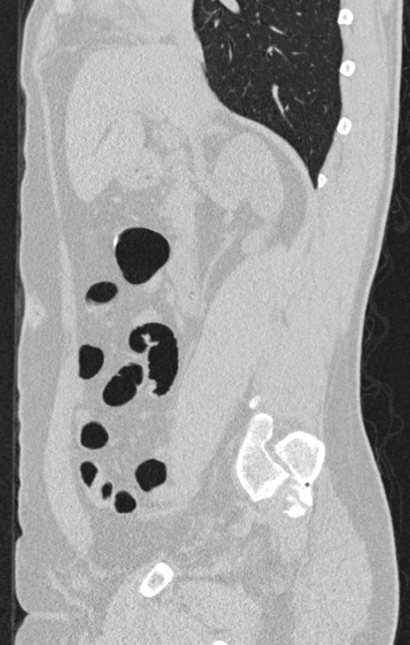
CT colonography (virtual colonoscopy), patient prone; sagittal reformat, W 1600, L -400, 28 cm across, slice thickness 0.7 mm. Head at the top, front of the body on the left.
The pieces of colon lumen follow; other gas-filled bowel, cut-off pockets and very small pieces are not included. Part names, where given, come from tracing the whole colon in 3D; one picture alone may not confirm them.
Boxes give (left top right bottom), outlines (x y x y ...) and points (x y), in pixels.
The plane lies 4 cm right of the midline. The open lumen of the colon shows in one place.
1. Transverse colon: (116 228 168 283); 3.3 cm wide; gas-filled, no fluid.